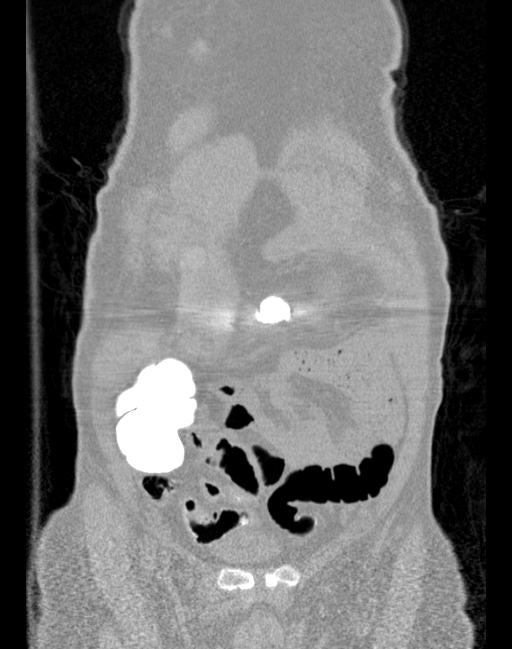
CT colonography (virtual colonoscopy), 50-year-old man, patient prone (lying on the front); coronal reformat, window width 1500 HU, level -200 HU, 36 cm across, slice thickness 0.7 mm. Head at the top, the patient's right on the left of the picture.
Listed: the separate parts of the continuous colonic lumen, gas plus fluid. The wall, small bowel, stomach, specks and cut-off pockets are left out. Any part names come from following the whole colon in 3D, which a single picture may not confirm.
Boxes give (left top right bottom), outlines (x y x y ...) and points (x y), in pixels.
Colon lumen: 3 pieces.
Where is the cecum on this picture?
On the patient's right, (116 359 196 472), 4.5 cm wide, fluid-filled, almost no gas, contrast-tagged, about 1260 HU.
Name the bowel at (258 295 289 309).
Transverse colon, 0.8 cm wide, fluid-filled, almost no gas, tagged (2160 HU).
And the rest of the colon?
Sigmoid colon, on the patient's left, outline (379 445 389 446 393 457 386 481 376 495 368 492 365 499 354 501 342 498 338 501 287 500 286 504 296 509 292 516 294 522 304 519 311 522 302 532 284 528 273 518 269 499 291 474 318 466 323 472 328 468 334 481 334 467 346 465 354 467 359 476 362 461 370 459), 2.2 cm wide, filled with gas.